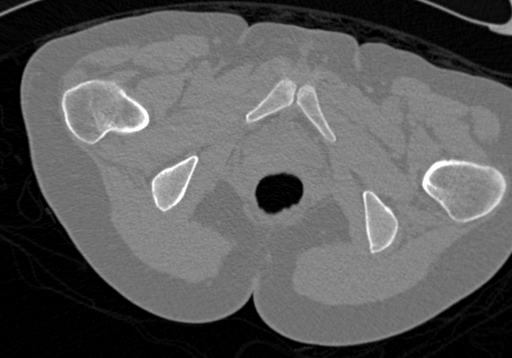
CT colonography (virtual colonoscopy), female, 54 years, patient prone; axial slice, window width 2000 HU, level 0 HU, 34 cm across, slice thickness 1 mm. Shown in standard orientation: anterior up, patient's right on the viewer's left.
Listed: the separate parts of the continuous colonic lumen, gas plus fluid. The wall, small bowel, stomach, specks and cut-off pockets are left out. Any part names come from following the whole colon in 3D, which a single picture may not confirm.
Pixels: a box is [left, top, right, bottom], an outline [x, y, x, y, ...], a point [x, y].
The slice lies about 18 cm below the top of the iliac crests. One piece of colon lumen.
1. Rectum: [256, 174, 301, 212]; 2.2 cm wide; filled with gas.